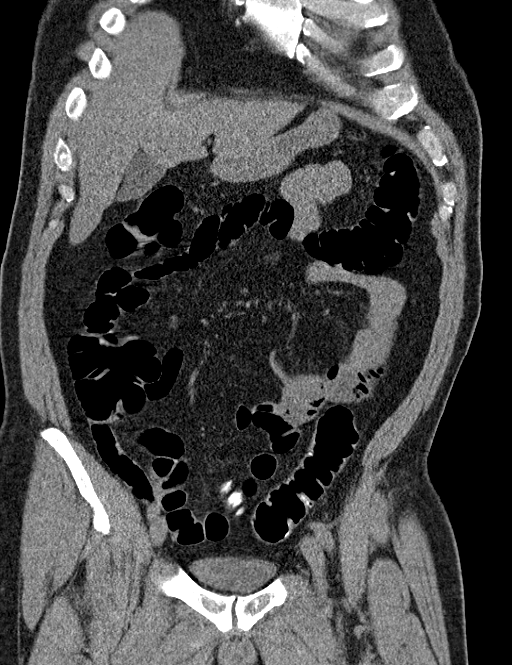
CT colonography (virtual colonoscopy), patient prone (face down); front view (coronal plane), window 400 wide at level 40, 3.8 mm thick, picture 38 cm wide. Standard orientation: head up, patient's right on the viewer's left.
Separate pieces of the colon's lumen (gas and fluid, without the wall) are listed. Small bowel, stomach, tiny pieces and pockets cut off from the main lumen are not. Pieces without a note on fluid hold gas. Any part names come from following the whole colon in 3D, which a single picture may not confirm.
Pixels: a box is [left, top, right, bottom], an outline [x, y, x, y, ...], a point [x, y].
Colon lumen: 7 pieces.
| Part | Side | Place | Width | Content |
| --- | --- | --- | --- | --- |
| cecum | on the patient's right | outline [76, 337, 94, 339, 99, 349, 120, 350, 135, 342, 152, 347, 153, 352, 146, 357, 159, 364, 155, 379, 146, 380, 133, 369, 127, 371, 127, 380, 142, 392, 137, 407, 126, 407, 119, 395, 106, 416, 95, 418, 87, 413, 89, 409, 84, 407, 76, 383, 98, 382, 114, 368, 107, 365, 92, 375, 103, 366, 99, 364, 75, 378, 70, 358, 87, 350, 70, 350] | 2.4 cm | gas |
| transverse colon near the right colic (hepatic) flexure | on the patient's right | [107, 226, 134, 255] | 1.7 cm | gas |
| right colic (hepatic) flexure | on the patient's right | outline [170, 186, 177, 189, 181, 194, 182, 203, 180, 208, 169, 217, 170, 222, 178, 223, 179, 235, 174, 242, 165, 243, 160, 236, 168, 225, 166, 224, 151, 233, 146, 233, 141, 228, 137, 214, 141, 211, 146, 199, 157, 190] | 2.2 cm | gas |
| sigmoid colon | near the midline | outline [283, 486, 290, 488, 294, 496, 302, 504, 303, 514, 297, 520, 294, 520, 285, 511, 283, 519, 286, 530, 282, 536, 278, 536, 276, 540, 271, 541, 262, 536, 257, 530, 256, 526, 259, 518, 257, 511, 262, 503, 267, 509, 271, 509, 274, 504, 271, 498] | 2.1 cm | gas-filled; some tagged residue lies along the wall |
| sigmoid colon | on the patient's left | outline [301, 470, 306, 472, 321, 488, 321, 492, 316, 497, 312, 498, 309, 496, 300, 485, 297, 487, 297, 490, 292, 485, 291, 483, 295, 484, 297, 482, 297, 473] | 1.1 cm | gas |
| transverse colon | on the patient's left | outline [400, 154, 413, 168, 416, 200, 415, 208, 405, 212, 405, 237, 391, 239, 401, 248, 399, 259, 391, 263, 382, 252, 386, 266, 370, 272, 364, 259, 359, 268, 349, 268, 312, 253, 307, 237, 316, 237, 320, 254, 323, 233, 363, 231, 363, 220, 378, 229, 367, 212, 373, 206, 385, 215, 397, 210, 378, 204, 375, 193, 384, 187, 384, 177, 397, 177, 401, 167, 388, 170, 386, 165] | 2.3 cm | gas |
| sigmoid-descending junction | on the patient's left | outline [336, 408, 342, 408, 348, 412, 356, 439, 348, 443, 350, 451, 346, 455, 341, 455, 339, 462, 331, 464, 335, 469, 324, 466, 330, 475, 325, 484, 306, 467, 305, 463, 307, 460, 316, 458, 327, 464, 331, 463, 315, 449, 318, 445, 316, 439, 320, 420, 328, 417, 331, 414, 330, 411] | 2.5 cm | gas |